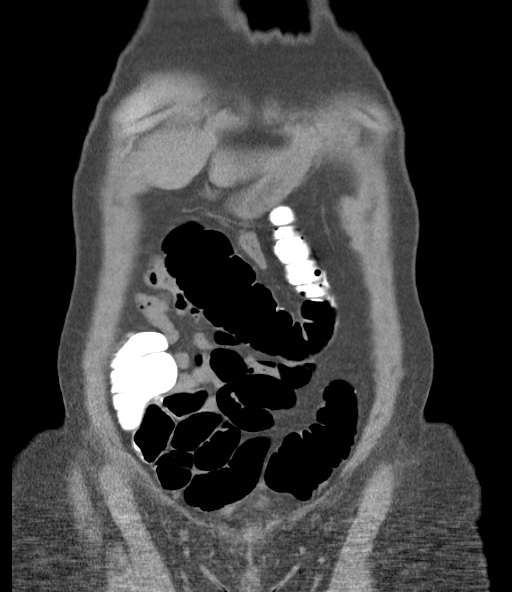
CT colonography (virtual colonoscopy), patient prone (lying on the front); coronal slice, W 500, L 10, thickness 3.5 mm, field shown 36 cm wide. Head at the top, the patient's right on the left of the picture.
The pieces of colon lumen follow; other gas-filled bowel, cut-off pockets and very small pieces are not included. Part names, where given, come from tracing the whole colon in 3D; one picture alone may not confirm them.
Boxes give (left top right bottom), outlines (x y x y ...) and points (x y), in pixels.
The open lumen of the colon shows in 6 places.
1. Cecum, on the patient's right: outline (143 329 152 329 165 339 162 352 171 357 175 376 166 391 147 398 137 423 126 427 114 403 114 397 120 393 113 391 112 374 116 369 113 364 124 342); 3.7 cm wide; filled with fluid, tagged (870 HU).
2. Colon, on the patient's right: outline (198 393 202 394 197 408 194 410 183 412 180 415 176 414 164 402 166 398 174 395 186 394 194 396); 1.3 cm wide; no fluid.
3. Transverse colon, across the midline: outline (187 227 224 237 231 250 226 258 235 256 249 267 253 273 250 288 259 285 268 291 275 305 273 312 288 315 291 329 298 324 306 344 310 337 305 324 316 323 304 317 306 303 312 299 333 300 333 323 326 340 300 356 293 356 256 347 223 324 215 324 204 306 187 297 178 277 167 266 167 240 173 232); 3.9 cm wide; under 5% fluid, tagged bright, near 330 HU, fluid at (311 299 334 306).
4. Sigmoid colon near the descending colon, on the patient's left: outline (337 384 347 387 353 400 354 430 346 455 340 455 335 466 328 466 328 474 305 498 290 489 271 487 266 480 267 469 287 437 296 434 304 442 305 432 314 433 312 426 329 426 319 420 319 412 329 408 327 390); 3.4 cm wide; filled with gas.
5. Transverse colon, on the patient's left: (273 208 290 223); 1.0 cm wide; filled with fluid, contrast-tagged, about 1200 HU.
6. Transverse colon, on the patient's left: outline (290 226 302 232 311 247 312 255 319 267 318 274 323 275 327 285 328 296 304 296 297 286 288 280 285 270 287 265 278 257 274 249 277 241 274 234 278 229); 2.3 cm wide; fluid-filled, almost no gas, tagged (990 HU).